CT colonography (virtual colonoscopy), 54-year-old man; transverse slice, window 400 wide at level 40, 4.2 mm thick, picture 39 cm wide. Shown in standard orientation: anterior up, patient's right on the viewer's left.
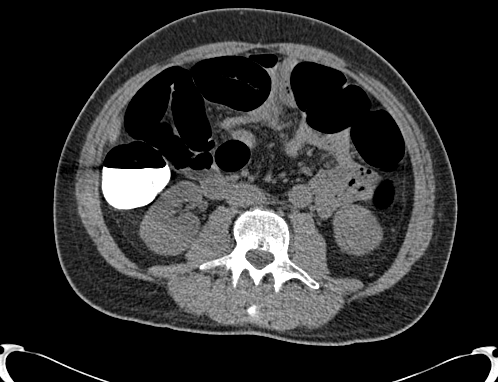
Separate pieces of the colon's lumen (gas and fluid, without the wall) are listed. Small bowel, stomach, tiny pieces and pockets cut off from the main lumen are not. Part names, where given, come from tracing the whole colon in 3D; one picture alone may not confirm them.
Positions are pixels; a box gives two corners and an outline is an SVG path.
Position: supine (face up), as the fluid layers on the posterior side.
The slice lies about 5 cm above the top of the iliac crests. Colon lumen: 4 pieces.
1. Loop of colon, on the patient's right: x1=104 y1=142 x2=166 y2=209; 3.6 cm wide; about 70% fluid, tagged bright, near 840 HU, up to 35 mm deep, fluid at x1=104 y1=165 x2=166 y2=209.
2. Loop of colon, on the patient's right: outline M161 127L167 129L168 133L165 138V143L161 147H159L152 144L147 139L152 133L157 131Z; 1.1 cm wide; filled with gas.
3. Loop of colon, on the patient's left: x1=292 y1=63 x2=367 y2=131; 3.3 cm wide; filled with gas.
4. Loop of colon, on the patient's left: x1=352 y1=111 x2=403 y2=166; 3.5 cm wide; gas only.